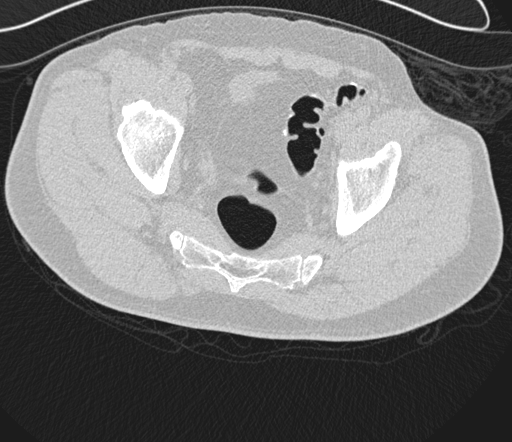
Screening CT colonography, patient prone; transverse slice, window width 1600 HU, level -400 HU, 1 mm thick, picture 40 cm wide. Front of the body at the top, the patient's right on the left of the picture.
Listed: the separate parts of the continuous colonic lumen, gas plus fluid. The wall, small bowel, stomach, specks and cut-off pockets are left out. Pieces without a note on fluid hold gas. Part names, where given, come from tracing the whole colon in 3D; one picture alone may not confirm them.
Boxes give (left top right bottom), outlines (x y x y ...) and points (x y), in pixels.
Level: about 10 cm below the iliac crests. The open lumen of the colon shows in 4 places.
Rectosigmoid region, near the midline, at (218 197 275 248): 3.3 cm wide. Rectosigmoid region, near the midline, at (255 175 275 192): 0.9 cm wide. Sigmoid colon, on the patient's left, at outline (303 97 317 99 322 103 322 106 312 108 312 111 318 116 315 122 305 120 301 123 306 129 315 129 314 132 319 139 318 147 314 147 312 150 316 155 312 166 301 173 295 167 288 152 288 143 296 140 299 135 289 132 288 123 296 114 292 106): 1.9 cm wide, gas, with bright residue at its wall. Sigmoid colon, on the patient's left, at (337 86 355 104): 0.9 cm wide.